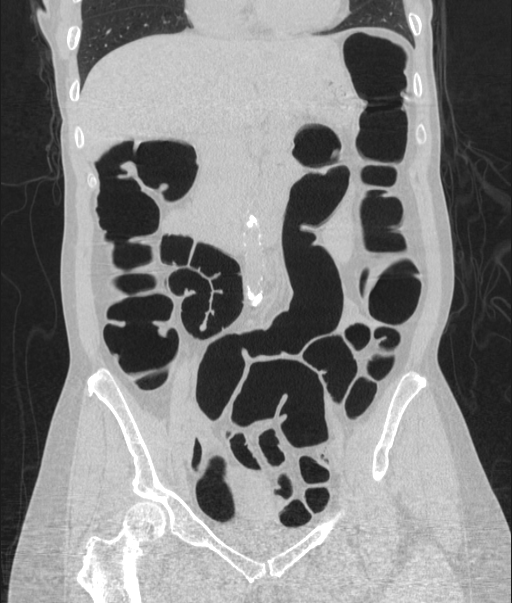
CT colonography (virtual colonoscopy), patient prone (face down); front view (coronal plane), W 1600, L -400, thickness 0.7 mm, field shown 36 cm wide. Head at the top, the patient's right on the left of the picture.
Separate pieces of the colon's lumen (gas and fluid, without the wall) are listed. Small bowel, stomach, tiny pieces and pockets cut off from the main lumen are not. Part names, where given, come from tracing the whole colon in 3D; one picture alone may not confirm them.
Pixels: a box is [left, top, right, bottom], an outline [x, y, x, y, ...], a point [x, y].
13 separate pieces of colon lumen.
1. Colonic loop, on the patient's right: outline [129, 141, 134, 154, 144, 142, 168, 141, 191, 147, 196, 170, 184, 194, 168, 199, 164, 195, 169, 188, 167, 182, 151, 187, 139, 176, 131, 159, 118, 165, 125, 173, 118, 173, 116, 178, 135, 181, 158, 209, 157, 227, 152, 232, 126, 240, 131, 245, 149, 247, 149, 260, 125, 269, 114, 262, 115, 243, 106, 237, 107, 230, 100, 224, 97, 208, 101, 182, 96, 163, 111, 149]; 3.6 cm wide; gas only.
2. Colonic loop, on the patient's right: [104, 295, 177, 371]; 3.1 cm wide; gas only.
3. Colonic loop, on the patient's right: [117, 274, 154, 293]; 1.4 cm wide; gas-filled, no fluid.
4. Colonic loop, on the patient's right: [137, 373, 166, 388]; 0.8 cm wide; filled with gas.
5. Colonic loop, on the patient's right: [192, 439, 200, 467]; 0.5 cm wide; gas only.
6. Colonic loop, near the midline: outline [214, 459, 222, 461, 221, 480, 225, 484, 232, 501, 233, 512, 229, 518, 222, 521, 212, 518, 205, 512, 197, 498, 196, 487, 198, 482, 204, 478, 211, 461]; 2.2 cm wide; no fluid.
7. Colonic loop, across the midline: outline [338, 167, 345, 167, 348, 172, 347, 186, 339, 202, 318, 223, 298, 225, 300, 231, 313, 234, 310, 245, 323, 249, 335, 266, 342, 294, 336, 326, 310, 338, 297, 353, 281, 349, 279, 353, 252, 356, 242, 346, 241, 376, 218, 417, 209, 417, 197, 399, 199, 367, 208, 347, 229, 334, 266, 331, 276, 317, 289, 311, 294, 290, 285, 261, 283, 228, 291, 189, 305, 175, 323, 176]; 3.5 cm wide; gas-filled, no fluid.
8. Colonic loop, near the midline: [232, 360, 327, 446]; 2.8 cm wide; gas only.
9. Colonic loop, on the patient's left: [293, 126, 340, 166]; 2.5 cm wide; filled with gas.
10. Colonic loop, on the patient's left: [344, 33, 406, 161]; 3.8 cm wide; gas-filled, no fluid.
11. Colonic loop, on the patient's left: [361, 190, 405, 250]; 2.3 cm wide; filled with gas.
12. Colonic loop, on the patient's left: [362, 166, 395, 186]; 1.3 cm wide; gas-filled, no fluid.
13. Colonic loop, on the patient's left: [369, 262, 420, 323]; 3.2 cm wide; filled with gas.